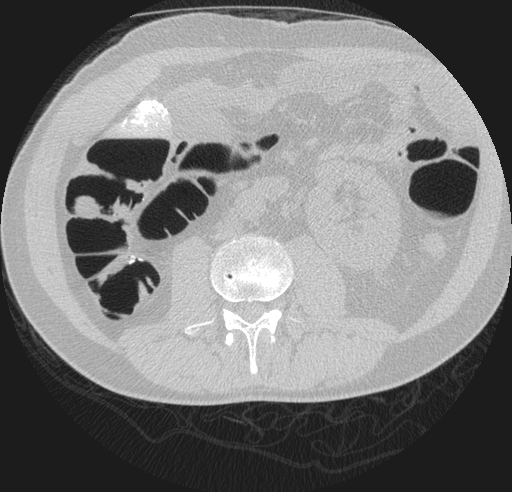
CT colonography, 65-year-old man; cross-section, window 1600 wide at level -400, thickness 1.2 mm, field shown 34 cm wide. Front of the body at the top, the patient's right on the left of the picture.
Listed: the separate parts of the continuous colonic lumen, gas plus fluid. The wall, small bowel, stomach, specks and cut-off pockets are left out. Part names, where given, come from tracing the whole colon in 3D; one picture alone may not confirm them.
Pixels: a box is [left, top, right, bottom], an outline [x, y, x, y, ...], a point [x, y].
Patient prone: fluid settles along the front wall.
Level: about 4 cm above the iliac crests. 8 separate pieces of colon lumen.
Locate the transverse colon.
On the patient's right, outline [185, 181, 206, 197, 203, 211, 198, 215, 192, 211, 194, 218, 190, 219, 175, 206, 174, 210, 186, 221, 182, 229, 171, 233, 164, 226, 162, 229, 166, 234, 164, 237, 144, 236, 139, 224, 145, 209, 170, 185], 1.9 cm wide, gas-filled, no fluid; on the patient's right, [198, 178, 213, 193], 0.6 cm wide, gas-filled, no fluid; near the midline, [260, 135, 276, 147], 0.6 cm wide, no fluid.
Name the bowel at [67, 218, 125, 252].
Ascending colon, 2.1 cm wide, no fluid.
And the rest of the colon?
Cecum near the ascending colon, on the patient's right, outline [145, 100, 152, 100, 167, 116, 168, 131, 159, 140, 168, 143, 161, 173, 155, 179, 120, 180, 126, 190, 141, 194, 132, 206, 130, 195, 127, 203, 121, 202, 119, 194, 105, 210, 95, 197, 79, 194, 69, 210, 66, 197, 72, 180, 88, 176, 118, 179, 90, 161, 88, 152, 100, 141, 119, 140, 112, 136, 112, 127], 3.7 cm wide, about 30% fluid, tagged (260 HU), up to 27 mm deep, fluid at [111, 100, 168, 140].
Ascending colon, on the patient's right, outline [85, 256, 115, 256, 99, 270, 87, 277, 85, 277, 80, 272, 76, 264, 76, 257], 1.3 cm wide, gas-filled, no fluid.
Ascending colon, on the patient's right, outline [136, 262, 148, 263, 158, 275, 158, 282, 154, 284, 147, 274, 144, 276, 146, 284, 152, 289, 149, 292, 148, 287, 141, 279, 136, 276, 134, 278, 137, 283, 137, 300, 131, 306, 130, 313, 112, 311, 103, 306, 100, 302, 101, 294, 93, 290, 95, 289, 94, 284, 90, 282, 95, 281, 99, 289, 109, 278], 2.3 cm wide, no fluid.
Descending colon, on the patient's left, [410, 160, 476, 214], 3.4 cm wide, filled with gas.
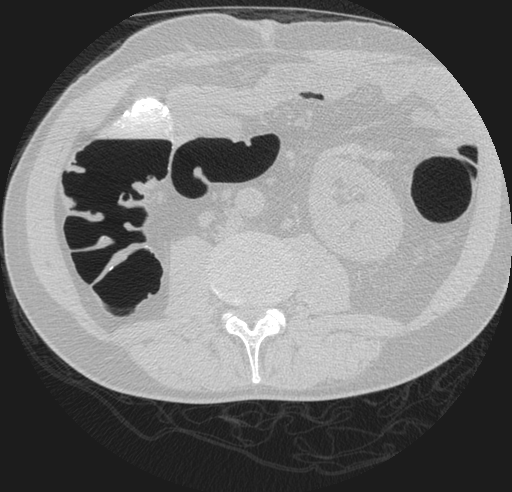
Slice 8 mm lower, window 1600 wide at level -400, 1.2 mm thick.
3 separate pieces of colon lumen.
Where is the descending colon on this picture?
On the patient's left, [412, 157, 470, 221], 3.9 cm wide, no fluid.
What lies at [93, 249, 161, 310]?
Ascending colon, 2.8 cm wide, gas only.
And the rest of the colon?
Stretch from the ascending colon to the cecum, on the patient's right, outline [142, 100, 166, 119, 166, 173, 134, 180, 130, 186, 141, 198, 128, 192, 124, 199, 120, 192, 118, 206, 145, 213, 141, 225, 127, 220, 122, 226, 144, 240, 113, 252, 89, 283, 72, 253, 115, 241, 102, 234, 91, 245, 70, 247, 68, 217, 93, 223, 105, 216, 74, 208, 77, 201, 66, 194, 63, 174, 85, 173, 76, 164, 77, 153, 105, 141, 102, 131], 4.2 cm wide, 20% of it is fluid, tagged bright, near 250 HU, up to 27 mm deep, fluid at [102, 100, 168, 140].
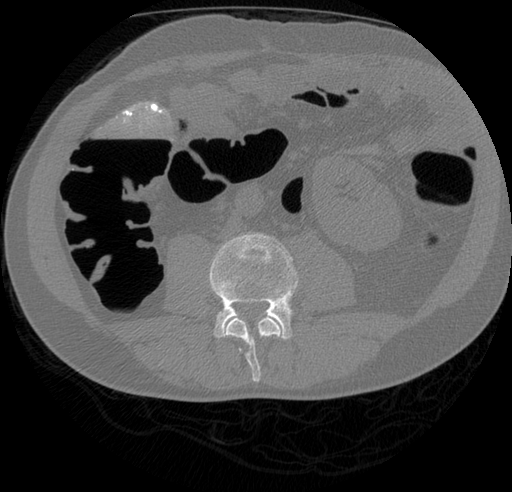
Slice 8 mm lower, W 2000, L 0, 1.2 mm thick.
2 separate pieces of colon lumen.
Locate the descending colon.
On the patient's left, [412, 152, 472, 203], 3.1 cm wide, filled with gas.
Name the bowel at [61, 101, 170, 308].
Stretch from the ascending colon to the cecum, 4.4 cm wide, about 15% fluid, about 180 HU, up to 27 mm deep, fluid at [93, 101, 169, 140].